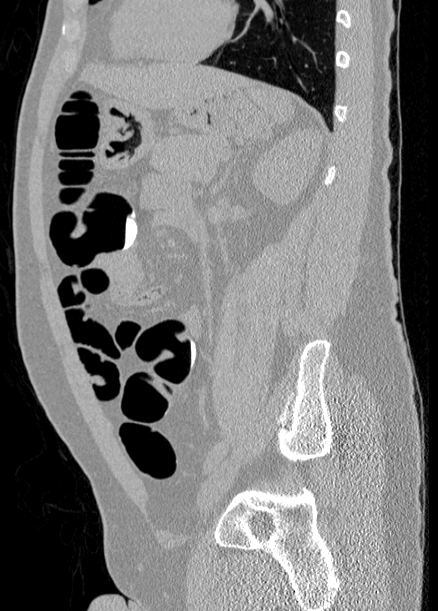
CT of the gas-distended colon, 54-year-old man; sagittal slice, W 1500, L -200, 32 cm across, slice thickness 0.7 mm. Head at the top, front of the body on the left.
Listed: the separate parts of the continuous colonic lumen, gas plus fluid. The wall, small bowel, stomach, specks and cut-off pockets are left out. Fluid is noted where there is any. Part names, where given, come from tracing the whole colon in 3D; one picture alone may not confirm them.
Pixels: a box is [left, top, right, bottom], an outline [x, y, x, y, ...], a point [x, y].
The fluid lies against the back wall of the bowel, so the patient is supine.
The plane lies 5 cm left of the midline. The open lumen of the colon shows in 8 places.
1. Transverse colon: outline [104, 193, 123, 198, 131, 208, 130, 212, 136, 218, 136, 237, 128, 247, 98, 252, 82, 266, 66, 264, 50, 237, 53, 217, 63, 211, 73, 214, 75, 224, 69, 237, 79, 238, 88, 227, 83, 220, 85, 211, 94, 211, 89, 206, 98, 194]; 3.3 cm wide; 10% of it is fluid, tagged bright, near 1210 HU, up to 10 mm deep, fluid at [123, 213, 136, 248].
2. Transverse colon: [55, 91, 98, 148]; 2.5 cm wide.
3. Transverse colon: [59, 160, 93, 184]; 1.7 cm wide.
4. Transverse colon: [60, 152, 93, 156]; 0.4 cm wide.
5. Transverse colon: [60, 188, 83, 203]; 1.1 cm wide.
6. Sigmoid colon: [119, 423, 175, 478]; 2.8 cm wide.
7. Sigmoid colon: [122, 373, 167, 422]; 2.7 cm wide.
8. Sigmoid colon: outline [167, 321, 181, 323, 183, 330, 182, 328, 181, 331, 176, 331, 174, 336, 181, 343, 191, 341, 194, 345, 194, 360, 189, 365, 187, 374, 177, 383, 159, 375, 154, 367, 160, 362, 173, 358, 175, 354, 172, 351, 164, 347, 149, 361, 143, 360, 136, 351, 136, 343, 147, 329]; 1.8 cm wide; fluid fills about 5%, tagged bright, near 1350 HU, up to 4 mm deep, fluid at [190, 341, 195, 365].